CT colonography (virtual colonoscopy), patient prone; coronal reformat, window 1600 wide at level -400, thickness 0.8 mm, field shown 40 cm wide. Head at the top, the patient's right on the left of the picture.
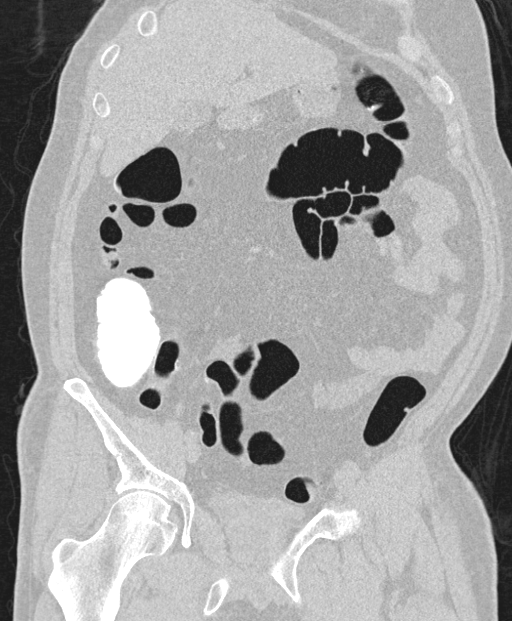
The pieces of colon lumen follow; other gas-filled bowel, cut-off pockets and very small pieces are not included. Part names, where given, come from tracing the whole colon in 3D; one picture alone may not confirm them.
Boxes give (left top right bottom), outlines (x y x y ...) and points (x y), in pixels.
11 separate pieces of colon lumen.
1. Cecum, on the patient's right: (96 279 159 386); 4.5 cm wide; fluid-filled, almost no gas, tagged (770 HU).
2. Transverse colon running into the hepatic flexure, on the patient's right: (117 148 180 201); 3.8 cm wide; filled with gas.
3. Sigmoid colon, on the patient's right: (220 404 241 454); 1.6 cm wide; gas only.
4. Sigmoid colon, near the midline: outline (248 351 249 353 251 353 249 356 253 358 249 362 249 367 243 373 241 373 235 367 235 360 241 357 242 354 247 353); 1.1 cm wide; filled with gas.
5. Sigmoid colon, near the midline: (248 432 283 463); 2.0 cm wide; gas-filled, no fluid.
6. Sigmoid colon, near the midline: outline (270 340 286 346 296 359 298 368 292 376 267 396 260 398 252 393 250 384 254 370 262 358 258 345); 2.7 cm wide; no fluid.
7. Transverse colon, on the patient's left: (268 128 401 197); 4.3 cm wide; gas only.
8. Sigmoid colon, near the midline: (286 479 308 501); 1.4 cm wide; filled with gas.
9. Transverse colon, on the patient's left: outline (373 76 378 76 385 80 398 97 403 109 398 116 388 120 378 119 374 113 383 105 368 107 360 99 356 87 364 78); 2.3 cm wide; almost all gas.
10. Sigmoid colon, on the patient's left: outline (397 377 415 379 425 393 416 404 402 409 405 412 404 415 385 440 374 445 368 444 364 438 364 431 370 414 388 383); 2.4 cm wide; filled with gas.
11. Transverse colon, on the patient's left: (384 122 407 138); 1.2 cm wide; no fluid.